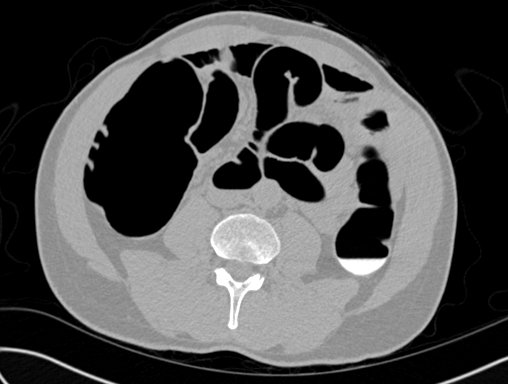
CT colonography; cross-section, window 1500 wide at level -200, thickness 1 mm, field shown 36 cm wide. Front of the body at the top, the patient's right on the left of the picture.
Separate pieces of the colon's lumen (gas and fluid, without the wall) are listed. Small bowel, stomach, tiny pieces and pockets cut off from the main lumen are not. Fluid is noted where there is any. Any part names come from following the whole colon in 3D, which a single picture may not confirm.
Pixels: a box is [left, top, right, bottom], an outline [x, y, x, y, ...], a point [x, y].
The fluid lies against the back wall of the bowel, so the patient is supine (face up).
Level: about 3 cm above the top of the iliac crests. The open lumen of the colon shows in 2 places.
| Part | Side | Place | Width | Content |
| --- | --- | --- | --- | --- |
| cecum near the ascending colon | on the patient's right | [84, 59, 202, 235] | 6.7 cm | gas |
| descending colon | on the patient's left | outline [370, 149, 386, 169, 392, 220, 389, 236, 380, 240, 387, 249, 385, 260, 372, 272, 358, 275, 338, 260, 336, 241, 342, 227, 358, 209, 378, 206, 361, 201, 359, 197, 361, 184, 357, 172, 370, 159, 366, 155] | 3.1 cm | fluid fills about 15%, tagged bright, near 610 HU, up to 13 mm deep, fluid at [338, 257, 385, 275] |